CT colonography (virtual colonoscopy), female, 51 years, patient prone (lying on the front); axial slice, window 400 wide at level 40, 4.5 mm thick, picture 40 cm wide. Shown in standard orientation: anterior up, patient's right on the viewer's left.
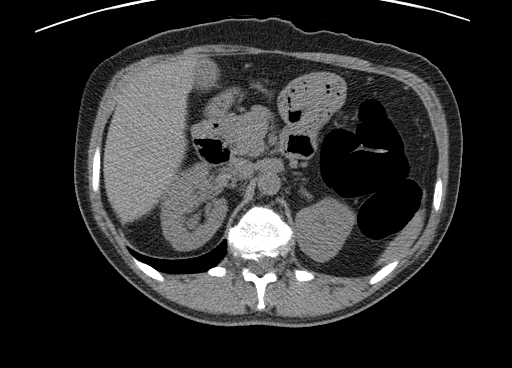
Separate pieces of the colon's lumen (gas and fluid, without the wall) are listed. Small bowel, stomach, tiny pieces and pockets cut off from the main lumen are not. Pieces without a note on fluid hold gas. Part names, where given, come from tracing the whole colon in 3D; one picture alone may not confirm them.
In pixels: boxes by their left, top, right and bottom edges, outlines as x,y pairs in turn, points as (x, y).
Level: about 13 cm above the iliac crests. Colon lumen: 4 pieces.
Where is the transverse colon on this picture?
On the patient's left, outline (337,132,346,132,356,141,353,148,342,154,343,157,356,152,375,155,395,152,403,158,406,173,375,190,350,196,340,194,323,174,324,146,330,135), 3.2 cm wide; on the patient's left, (l=358, t=120, r=401, b=148), 2.0 cm wide; on the patient's left, (l=362, t=103, r=381, b=118), 1.1 cm wide.
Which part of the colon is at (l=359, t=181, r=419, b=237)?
Descending colon, 3.2 cm wide.